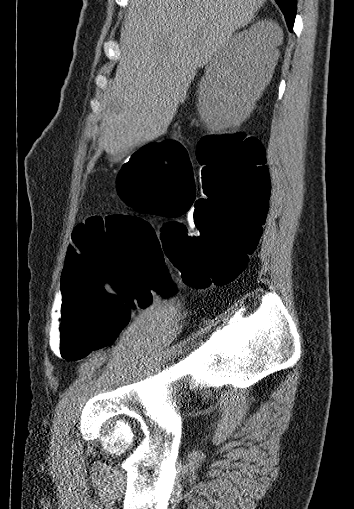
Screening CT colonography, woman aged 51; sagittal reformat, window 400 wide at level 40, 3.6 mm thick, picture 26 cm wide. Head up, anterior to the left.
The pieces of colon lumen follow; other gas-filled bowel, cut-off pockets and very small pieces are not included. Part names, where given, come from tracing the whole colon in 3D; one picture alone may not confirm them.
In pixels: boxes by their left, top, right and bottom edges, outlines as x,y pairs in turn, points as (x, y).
Patient prone: fluid settles along the anterior wall.
The plane lies 7 cm right of the midline. The open lumen of the colon shows in 3 places.
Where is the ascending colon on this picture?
Outline (222,135,241,135,242,143,253,138,261,145,265,161,254,166,266,167,267,209,255,247,244,254,244,268,222,284,209,275,207,284,191,285,166,253,162,229,177,223,186,229,181,226,177,232,184,232,192,240,201,236,200,229,190,226,188,221,189,211,196,208,198,200,209,198,202,175,208,165,200,163,197,148,202,139), 4.5 cm wide, under 5% fluid, tagged (380 HU), up to 7 mm deep, fluid at (l=188, t=211, r=196, b=226).
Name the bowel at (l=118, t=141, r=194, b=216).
Transverse colon running into the hepatic flexure, 3.6 cm wide, filled with gas.
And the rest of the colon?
Cecum near the ascending colon, outline (111,216,138,218,153,230,161,252,160,271,167,274,169,290,166,293,150,287,150,301,140,306,138,299,132,297,132,305,105,277,102,288,129,311,127,322,107,336,105,345,77,359,59,357,50,345,57,288,62,285,69,248,79,257,85,255,72,234,91,217,100,217,102,232,106,234,106,219), 4.6 cm wide, fluid fills about 5%, tagged bright, near 340 HU, up to 10 mm deep, fluid at (l=50, t=287, r=63, b=357).